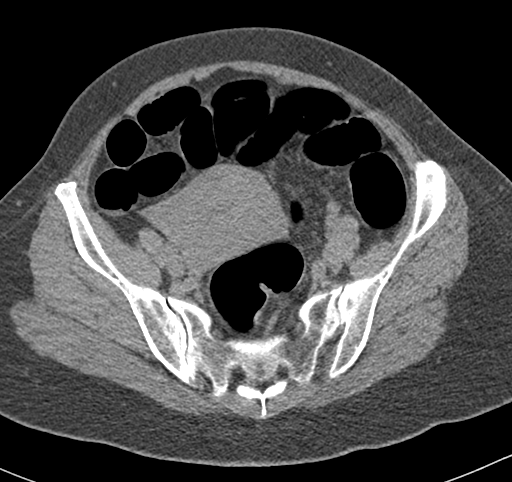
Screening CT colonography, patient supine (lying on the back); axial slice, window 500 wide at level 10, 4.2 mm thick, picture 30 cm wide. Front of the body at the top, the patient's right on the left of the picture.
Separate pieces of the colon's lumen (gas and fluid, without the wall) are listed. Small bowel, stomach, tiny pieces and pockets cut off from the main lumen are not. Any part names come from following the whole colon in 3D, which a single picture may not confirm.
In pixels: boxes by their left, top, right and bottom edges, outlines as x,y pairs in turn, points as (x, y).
Level: about 7 cm below the iliac crests. Colon lumen: 3 pieces.
Sigmoid colon near the rectum, near the midline, at outline (277,246,291,247,298,253,300,273,287,289,274,290,258,278,256,286,264,298,249,324,241,327,218,306,212,292,214,275,227,263): 2.6 cm wide, filled with gas. Sigmoid colon, near the midline, at outline (261,99,266,102,266,108,257,124,244,135,234,137,226,148,227,150,222,151,216,132,216,116,234,104): 1.8 cm wide, no fluid. Sigmoid colon, on the patient's left, at (l=352, t=154, r=403, b=224): 2.9 cm wide, gas only.